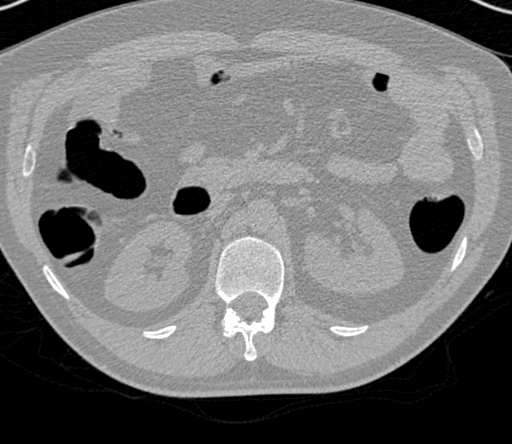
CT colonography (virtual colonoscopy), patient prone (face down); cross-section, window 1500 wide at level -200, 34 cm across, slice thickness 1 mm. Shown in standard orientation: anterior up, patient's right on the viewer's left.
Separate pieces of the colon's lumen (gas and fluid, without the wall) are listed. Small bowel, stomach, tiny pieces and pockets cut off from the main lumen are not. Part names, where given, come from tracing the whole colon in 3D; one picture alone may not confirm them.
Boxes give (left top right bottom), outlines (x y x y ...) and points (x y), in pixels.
The slice lies about 11 cm above the iliac crests. Colon lumen: 4 pieces.
1. Ascending colon, on the patient's right: (39 208 94 257); 2.8 cm wide; no fluid.
2. Transverse colon near the right colic (hepatic) flexure, on the patient's right: outline (82 121 93 121 98 126 100 131 95 133 100 150 116 153 140 171 144 188 138 195 117 197 68 168 67 134); 2.5 cm wide; gas-filled, no fluid.
3. Ascending colon, on the patient's right: (67 249 92 266); 0.5 cm wide; gas only.
4. Descending colon, on the patient's left: (410 196 463 252); 3.0 cm wide; gas-filled, no fluid.